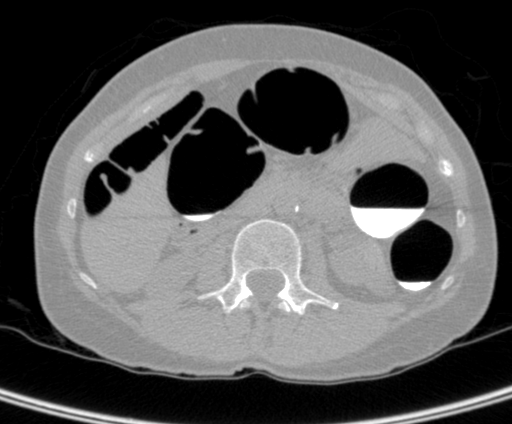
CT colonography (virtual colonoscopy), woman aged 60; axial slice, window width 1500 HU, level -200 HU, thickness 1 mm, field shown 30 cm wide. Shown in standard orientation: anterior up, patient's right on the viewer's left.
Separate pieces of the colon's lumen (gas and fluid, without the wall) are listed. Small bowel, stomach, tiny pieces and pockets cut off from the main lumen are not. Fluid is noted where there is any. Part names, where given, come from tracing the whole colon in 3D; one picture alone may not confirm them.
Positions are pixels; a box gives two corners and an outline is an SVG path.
The fluid lies against the back wall of the bowel, so the patient is supine.
Height: about 8 cm above the top of the iliac crests. The open lumen of the colon shows in 4 places.
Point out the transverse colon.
Near the midline, x1=239 y1=68 x2=347 y2=153, 4.4 cm wide; on the patient's left, x1=351 y1=164 x2=427 y2=237, 3.8 cm wide, fluid fills about 40%, tagged (920 HU), up to 20 mm deep, fluid at x1=351 y1=203 x2=423 y2=237.
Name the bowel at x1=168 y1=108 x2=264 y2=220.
Ascending colon near the hepatic flexure, 4.4 cm wide, under 5% fluid, tagged bright, near 630 HU, up to 6 mm deep, fluid at x1=183 y1=211 x2=214 y2=220.
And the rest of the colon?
Descending colon, on the patient's left, x1=391 y1=221 x2=451 y2=289, 3.1 cm wide, 10% of it is fluid, contrast-tagged, about 1220 HU, up to 6 mm deep, fluid at x1=399 y1=279 x2=431 y2=289.